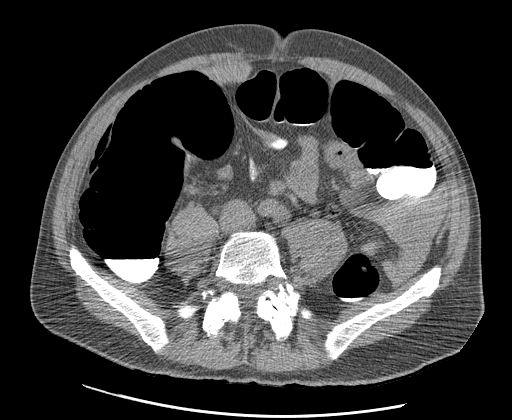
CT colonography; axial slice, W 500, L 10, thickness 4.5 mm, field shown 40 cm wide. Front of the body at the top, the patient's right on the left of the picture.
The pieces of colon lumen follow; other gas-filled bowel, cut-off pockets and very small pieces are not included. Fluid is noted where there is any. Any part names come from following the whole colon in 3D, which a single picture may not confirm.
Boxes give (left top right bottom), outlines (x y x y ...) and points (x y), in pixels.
Patient supine (face up): fluid settles along the back wall.
The slice lies about 2 cm below the iliac crests. The open lumen of the colon shows in 5 places.
Stretch from the ascending colon to the cecum, on the patient's right, at outline (188 72 202 75 219 89 231 117 231 136 225 148 213 156 200 155 186 147 175 133 169 136 169 143 183 153 181 182 163 223 155 269 144 280 130 281 119 276 106 257 87 241 85 231 96 232 98 228 84 225 80 202 86 191 95 195 100 192 91 181 103 166 100 162 111 147 117 117 128 101 137 92 145 96 146 86 152 91 156 80): 6.2 cm wide, 5% of it is fluid, tagged (980 HU), up to 20 mm deep, fluid at (106 256 157 281). Sigmoid colon, near the midline, at (237 71 274 119): 2.7 cm wide. Sigmoid colon, on the patient's left, at (281 69 325 122): 3.4 cm wide. Transverse colon, on the patient's left, at outline (344 81 374 93 376 100 385 100 399 114 403 126 393 144 407 130 421 136 426 148 424 160 433 167 433 185 427 193 404 193 395 198 379 193 378 176 365 168 359 154 370 139 351 145 333 124 334 92): 3.9 cm wide, 25% of it is fluid, tagged bright, near 1030 HU, up to 28 mm deep, fluid at (365 163 433 198). Sigmoid-descending junction, on the patient's left, at outline (353 257 364 258 365 261 362 263 359 262 357 268 367 275 371 273 370 271 372 269 376 274 377 280 371 290 365 294 358 295 356 300 349 301 342 299 342 296 336 293 333 283 336 274): 2.4 cm wide, 5% of it is fluid, tagged bright, near 560 HU, up to 5 mm deep, fluid at (343 296 357 301).